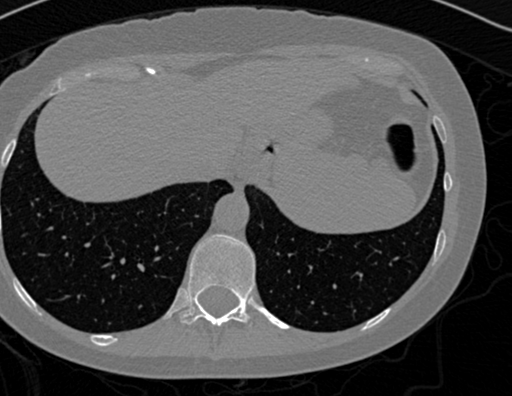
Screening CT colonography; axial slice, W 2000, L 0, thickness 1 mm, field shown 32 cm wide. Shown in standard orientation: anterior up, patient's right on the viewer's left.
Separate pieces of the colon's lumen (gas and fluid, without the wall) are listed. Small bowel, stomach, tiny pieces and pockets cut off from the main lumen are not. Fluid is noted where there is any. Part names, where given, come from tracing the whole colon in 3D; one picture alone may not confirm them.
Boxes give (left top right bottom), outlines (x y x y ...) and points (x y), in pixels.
The fluid lies against the front wall of the bowel, so the patient is prone (face down).
Level: about 16 cm above the iliac crests. The open lumen of the colon shows in one place.
1. Left colic (splenic) flexure, on the patient's left: (389 110 413 169); 1.4 cm wide; about 25% fluid, not tagged, about 10 HU, up to 9 mm deep, fluid at (390 110 411 124).